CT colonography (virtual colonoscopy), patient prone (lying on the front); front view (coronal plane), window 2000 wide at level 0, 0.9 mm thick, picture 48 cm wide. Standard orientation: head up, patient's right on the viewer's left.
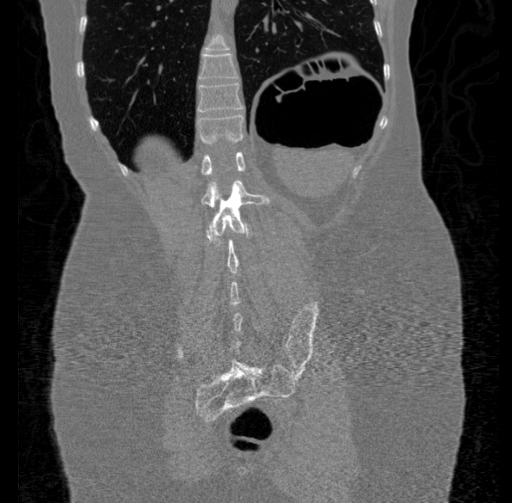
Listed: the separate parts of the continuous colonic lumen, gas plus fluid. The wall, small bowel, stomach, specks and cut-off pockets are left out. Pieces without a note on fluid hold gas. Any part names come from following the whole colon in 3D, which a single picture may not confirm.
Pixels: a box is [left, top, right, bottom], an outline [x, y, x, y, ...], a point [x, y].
The open lumen of the colon shows in 5 places.
1. Colon, near the midline: [231, 409, 270, 438]; 2.5 cm wide.
2. Rectum, near the midline: [235, 441, 256, 449]; 0.8 cm wide.
3. Colon, on the patient's left: [255, 76, 381, 147]; 5.8 cm wide.
4. Colon, on the patient's left: outline [290, 71, 294, 71, 299, 77, 301, 77, 301, 84, 296, 88, 284, 90, 274, 82]; 1.5 cm wide.
5. Colon, on the patient's left: [325, 61, 339, 71]; 0.9 cm wide.